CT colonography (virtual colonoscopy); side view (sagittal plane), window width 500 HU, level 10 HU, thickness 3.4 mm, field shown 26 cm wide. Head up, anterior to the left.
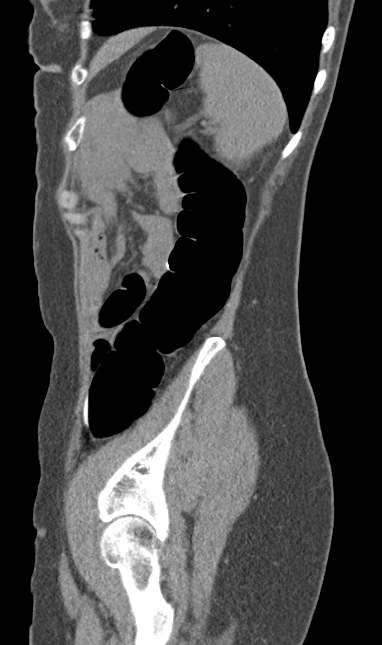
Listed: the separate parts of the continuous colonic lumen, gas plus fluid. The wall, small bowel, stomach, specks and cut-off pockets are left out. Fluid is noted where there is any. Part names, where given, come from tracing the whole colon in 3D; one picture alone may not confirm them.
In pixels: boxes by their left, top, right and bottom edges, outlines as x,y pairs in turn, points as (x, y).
Position: prone (face down), as the fluid layers on the anterior side.
The plane lies 8 cm left of the midline. The open lumen of the colon shows in 2 places.
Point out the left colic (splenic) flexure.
Outline (171,33,184,36,190,43,190,68,184,79,174,87,169,88,159,81,157,84,167,92,166,99,148,113,138,113,128,106,124,97,131,70,138,60), 2.8 cm wide.
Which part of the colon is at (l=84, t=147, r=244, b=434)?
Descending colon near the sigmoid colon, 3.9 cm wide, under 5% fluid, contrast-tagged, about 210 HU, up to 5 mm deep, fluid at (l=84, t=397, r=91, b=429).